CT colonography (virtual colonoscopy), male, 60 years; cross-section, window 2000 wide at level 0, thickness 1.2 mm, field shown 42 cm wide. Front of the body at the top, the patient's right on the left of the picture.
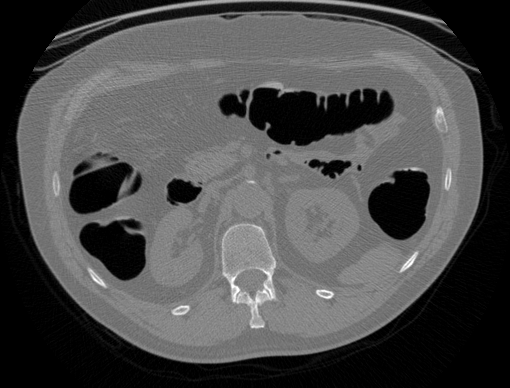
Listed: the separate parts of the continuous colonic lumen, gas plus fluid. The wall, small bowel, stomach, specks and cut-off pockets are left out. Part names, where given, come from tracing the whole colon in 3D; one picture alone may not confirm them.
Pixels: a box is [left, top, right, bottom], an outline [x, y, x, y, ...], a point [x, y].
The fluid lies against the front wall of the bowel, so the patient is prone.
Level: about 12 cm above the iliac crests. The open lumen of the colon shows in 7 places.
1. Transverse colon near the hepatic flexure, on the patient's right: outline [119, 163, 127, 164, 131, 170, 120, 183, 115, 201, 94, 211, 78, 212, 75, 210, 70, 201, 73, 182, 88, 173]; 3.1 cm wide; no fluid.
2. Transverse colon near the hepatic flexure, on the patient's right: [74, 163, 87, 174]; 0.5 cm wide; gas-filled, no fluid.
3. Ascending colon near the hepatic flexure, on the patient's right: [80, 220, 144, 279]; 3.4 cm wide; gas-filled, no fluid.
4. Transverse colon running into the hepatic flexure, on the patient's right: [131, 175, 140, 192]; 0.5 cm wide; gas only.
5. Transverse colon, near the midline: outline [243, 91, 248, 92, 244, 102, 244, 115, 242, 116, 234, 112, 228, 114, 224, 113, 220, 106, 220, 101, 227, 95, 233, 95, 236, 96, 237, 101, 241, 104, 243, 100, 240, 95]; 1.4 cm wide; filled with gas.
6. Transverse colon near the splenic flexure, on the patient's left: outline [269, 82, 279, 83, 293, 93, 315, 94, 317, 107, 323, 97, 325, 111, 328, 97, 345, 95, 347, 108, 351, 93, 358, 90, 362, 102, 365, 89, 375, 92, 378, 104, 381, 94, 386, 92, 392, 106, 389, 114, 377, 122, 365, 122, 342, 133, 327, 133, 306, 144, 296, 144, 293, 139, 281, 143, 267, 133, 271, 127, 268, 121, 261, 129, 249, 115, 254, 91]; 3.9 cm wide; a little fluid, contrast-tagged, about 240 HU, fluid at [260, 82, 291, 93].
7. Descending colon, on the patient's left: [369, 170, 428, 238]; 4.1 cm wide; gas-filled; some tagged residue lies along the wall.